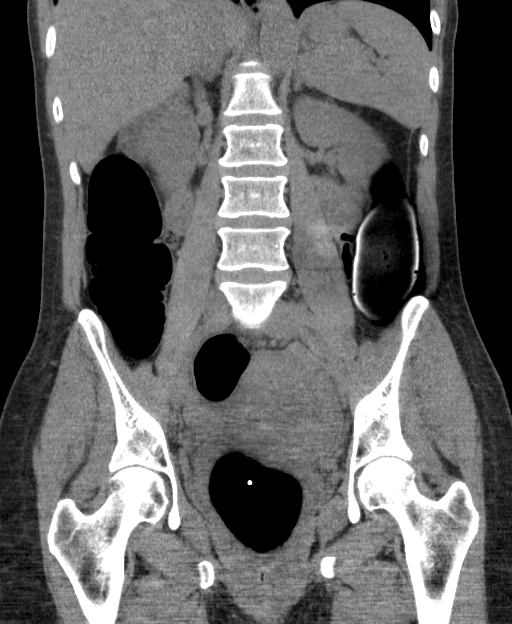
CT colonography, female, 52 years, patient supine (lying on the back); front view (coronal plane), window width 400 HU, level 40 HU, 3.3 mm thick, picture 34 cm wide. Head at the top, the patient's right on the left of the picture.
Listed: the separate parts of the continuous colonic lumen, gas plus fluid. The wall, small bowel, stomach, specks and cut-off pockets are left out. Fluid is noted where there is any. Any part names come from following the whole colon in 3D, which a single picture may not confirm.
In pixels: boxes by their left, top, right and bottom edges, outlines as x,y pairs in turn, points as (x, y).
The open lumen of the colon shows in 4 places.
Ascending colon near the cecum, on the patient's right, at (l=88, t=157, r=169, b=355): 4.4 cm wide. Sigmoid colon, near the midline, at (l=196, t=337, r=246, b=397): 2.9 cm wide. Rectum, near the midline, at (l=212, t=459, r=297, b=545): 4.4 cm wide. Descending colon near the sigmoid colon, on the patient's left, at (l=353, t=179, r=418, b=320): 4.0 cm wide, part gas, part fluid.